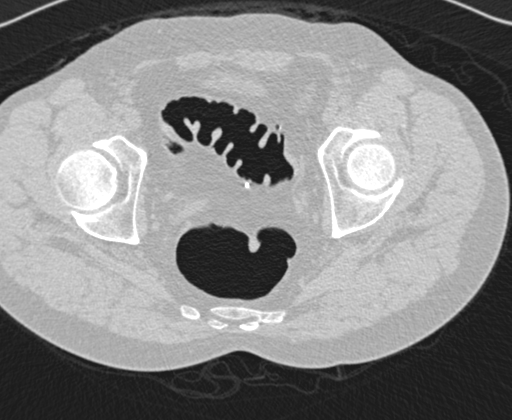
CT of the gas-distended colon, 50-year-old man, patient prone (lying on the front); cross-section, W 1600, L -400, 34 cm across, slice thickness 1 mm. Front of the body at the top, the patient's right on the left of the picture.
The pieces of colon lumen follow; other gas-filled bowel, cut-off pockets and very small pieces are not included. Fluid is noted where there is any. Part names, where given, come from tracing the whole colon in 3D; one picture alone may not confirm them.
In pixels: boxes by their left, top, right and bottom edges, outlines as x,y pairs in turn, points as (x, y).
The slice lies about 13 cm below the top of the iliac crests. Colon lumen: 2 pieces.
1. Sigmoid colon, near the midline: outline (192,97,225,103,234,115,242,109,251,113,248,131,266,128,257,141,260,149,271,134,278,144,282,135,290,178,271,183,267,172,261,182,241,176,242,159,232,166,227,162,234,143,229,141,221,153,214,146,223,133,220,126,203,144,197,136,200,121,184,116,191,140,180,136,162,111,172,101); 1.8 cm wide.
2. Rectum near the sigmoid colon: (l=177, t=224, r=295, b=298); 4.2 cm wide.